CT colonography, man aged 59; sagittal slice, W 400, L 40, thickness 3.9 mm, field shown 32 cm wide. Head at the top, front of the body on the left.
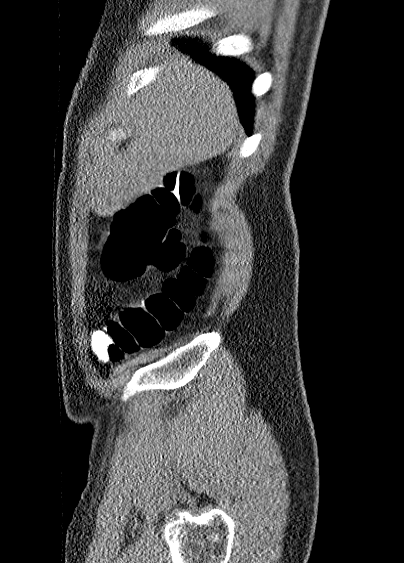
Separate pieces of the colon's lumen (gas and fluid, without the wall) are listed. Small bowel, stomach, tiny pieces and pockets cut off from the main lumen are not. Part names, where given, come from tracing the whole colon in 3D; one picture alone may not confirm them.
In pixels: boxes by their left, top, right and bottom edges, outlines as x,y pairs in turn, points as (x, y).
Position: prone, as the fluid layers on the anterior side.
The plane lies 15 cm right of the midline. The open lumen of the colon shows in 11 places.
Stretch from the ascending colon to the cecum at outline (111,323,113,326,114,324,116,324,116,326,119,327,124,334,126,333,130,337,131,341,136,346,136,348,126,351,121,345,116,343,117,341,114,339,112,339,111,341,91,340,93,333,100,331,105,327,108,327): 1.2 cm wide, about 40% fluid, tagged bright, near 670 HU, up to 18 mm deep, fluid at (l=91, t=327, r=113, b=341). Cecum near the ascending colon at outline (92,343,108,343,109,348,111,348,112,345,120,352,120,354,115,357,114,355,113,357,110,357,108,359,101,358,92,348): 1.2 cm wide, 75% of it is fluid, tagged bright, near 680 HU, up to 16 mm deep, fluid at (l=91, t=343, r=111, b=359). Transverse colon running into the right colic (hepatic) flexure at outline (146,197,174,221,166,227,158,244,164,245,174,229,179,235,176,242,182,245,182,255,169,267,152,260,143,262,142,271,131,277,109,275,102,260,116,216): 3.8 cm wide, gas only. Ascending colon at outline (129,309,138,309,151,317,163,333,161,337,154,343,147,346,142,345,137,337,125,326,122,320,121,314): 1.9 cm wide, filled with gas. Ascending colon at outline (154,295,161,295,165,297,181,313,176,325,172,328,165,328,162,325,161,320,148,308,146,302): 1.5 cm wide, no fluid. Right colic (hepatic) flexure at outline (159,189,166,190,174,198,177,203,177,209,175,212,173,212,163,205,154,195,153,192): 1.1 cm wide, gas, with bright residue at its wall. Ascending colon at outline (170,279,173,279,181,284,185,290,192,296,192,304,188,309,184,310,175,299,164,292,164,285): 1.2 cm wide, filled with gas. Right colic (hepatic) flexure at (l=165, t=174, r=174, b=188): 0.7 cm wide, no fluid. Right colic (hepatic) flexure at (l=180, t=174, r=190, b=201): 0.8 cm wide, gas, with bright residue at its wall. Ascending colon at outline (185,268,188,268,201,278,200,286,196,293,194,293,180,277,180,274): 1.1 cm wide, gas only. Ascending colon at outline (197,250,201,250,204,252,209,260,209,264,207,267,208,269,204,274,197,270,189,262): 1.4 cm wide, filled with gas.